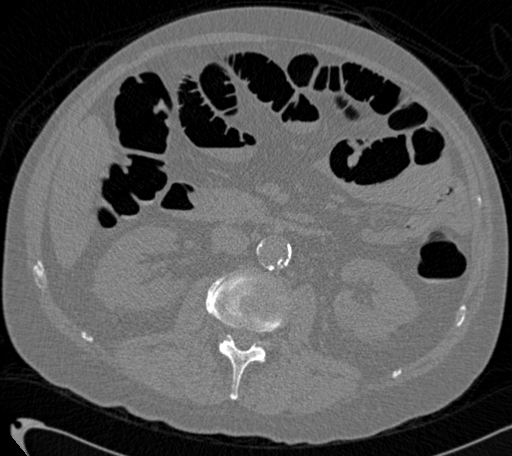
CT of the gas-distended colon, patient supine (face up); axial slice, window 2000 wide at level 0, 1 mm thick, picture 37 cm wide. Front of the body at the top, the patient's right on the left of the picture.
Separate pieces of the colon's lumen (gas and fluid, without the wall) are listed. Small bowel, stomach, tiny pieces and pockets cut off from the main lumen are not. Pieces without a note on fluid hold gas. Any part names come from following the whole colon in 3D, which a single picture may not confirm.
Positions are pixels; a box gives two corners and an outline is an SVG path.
Height: about 6 cm above the top of the iliac crests. The open lumen of the colon shows in 4 places.
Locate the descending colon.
On the patient's left, x1=418 y1=241 x2=465 y2=283, 2.8 cm wide, about 10% fluid, about 120 HU, up to 5 mm deep, fluid at x1=425 y1=277 x2=450 y2=283.
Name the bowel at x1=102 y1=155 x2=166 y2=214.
Transverse colon running into the right colic (hepatic) flexure, 2.4 cm wide.
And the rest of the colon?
Right colic (hepatic) flexure, on the patient's right, x1=98 y1=209 x2=115 y2=227, 1.0 cm wide.
Transverse colon near the right colic (hepatic) flexure, on the patient's right, x1=115 y1=73 x2=170 y2=152, 2.9 cm wide.
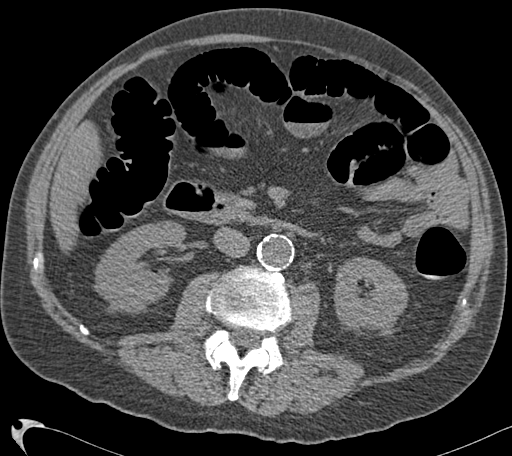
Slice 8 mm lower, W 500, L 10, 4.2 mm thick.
The open lumen of the colon shows in 3 places.
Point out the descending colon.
On the patient's left, x1=417 y1=228 x2=464 y2=273, 3.0 cm wide.
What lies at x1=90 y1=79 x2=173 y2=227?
Transverse colon running into the right colic (hepatic) flexure, 3.1 cm wide.
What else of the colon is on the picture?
Right colic (hepatic) flexure, on the patient's right, x1=81 y1=215 x2=98 y2=234, 1.1 cm wide.
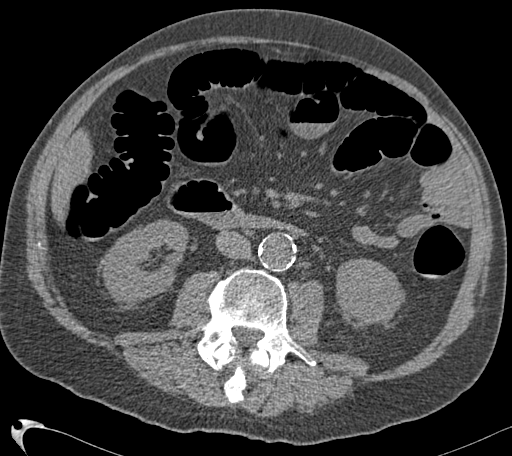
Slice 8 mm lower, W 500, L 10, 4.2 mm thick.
Colon lumen: 2 pieces.
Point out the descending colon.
On the patient's left, x1=415 y1=226 x2=462 y2=272, 2.9 cm wide.
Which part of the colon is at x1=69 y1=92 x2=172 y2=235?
Transverse colon running into the right colic (hepatic) flexure, 3.0 cm wide.